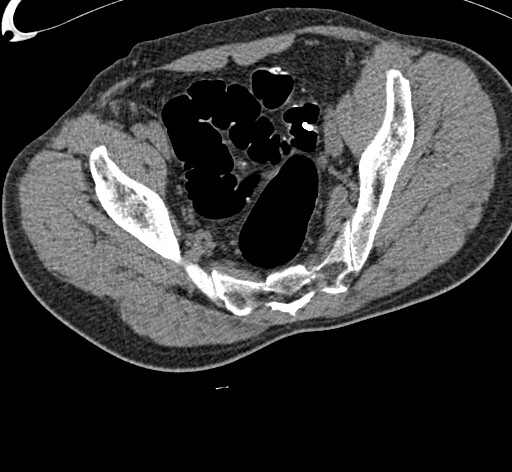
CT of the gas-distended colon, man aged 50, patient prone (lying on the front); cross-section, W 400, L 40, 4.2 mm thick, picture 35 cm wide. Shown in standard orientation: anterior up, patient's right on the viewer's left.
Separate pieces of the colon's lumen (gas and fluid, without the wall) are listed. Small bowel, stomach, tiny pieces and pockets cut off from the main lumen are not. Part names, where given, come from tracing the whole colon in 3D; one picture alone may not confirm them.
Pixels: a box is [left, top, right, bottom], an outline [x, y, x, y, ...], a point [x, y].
The slice lies about 10 cm below the top of the iliac crests. The open lumen of the colon shows in 4 places.
Sigmoid colon, on the patient's right, at outline [200, 82, 222, 82, 224, 94, 232, 86, 246, 90, 258, 106, 252, 122, 264, 120, 270, 127, 267, 139, 276, 138, 274, 160, 269, 155, 257, 158, 250, 153, 252, 140, 240, 146, 232, 138, 235, 119, 224, 127, 213, 122, 212, 114, 196, 119, 218, 134, 230, 157, 231, 168, 220, 172, 218, 178, 231, 175, 231, 190, 246, 191, 238, 208, 225, 215, 212, 216, 197, 209, 187, 188, 187, 174, 196, 166, 186, 167, 187, 161, 179, 157, 163, 114, 172, 100, 185, 96, 192, 102, 194, 97, 189, 90]: 2.8 cm wide, gas-filled, no fluid. Rectum near the sigmoid colon, near the midline, at [241, 159, 316, 264]: 3.9 cm wide, gas-filled, no fluid. Sigmoid colon, near the midline, at [254, 69, 291, 107]: 1.6 cm wide, about 5% fluid, contrast-tagged, about 220 HU, up to 4 mm deep, fluid at [273, 69, 283, 74]. Sigmoid colon, near the midline, at outline [308, 106, 315, 107, 315, 118, 312, 122, 303, 120, 301, 122, 301, 127, 308, 132, 314, 133, 313, 146, 310, 148, 306, 148, 292, 142, 297, 138, 297, 136, 291, 132, 293, 122, 285, 118, 285, 114, 289, 110, 295, 108, 302, 109]: 1.1 cm wide, gas, with bright residue at its wall.
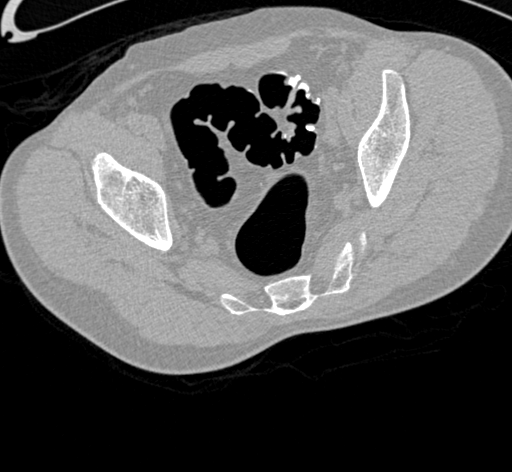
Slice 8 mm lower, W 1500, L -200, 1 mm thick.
Colon lumen: 2 pieces.
Sigmoid colon, on the patient's right, at outline [275, 71, 300, 76, 308, 86, 306, 99, 318, 107, 315, 122, 304, 125, 315, 134, 312, 149, 294, 151, 289, 163, 281, 151, 281, 165, 263, 166, 247, 158, 249, 143, 242, 150, 233, 146, 228, 137, 233, 119, 221, 130, 211, 113, 206, 120, 195, 117, 194, 125, 214, 134, 227, 164, 216, 180, 235, 183, 225, 203, 211, 206, 179, 146, 172, 109, 198, 85, 242, 88, 258, 102, 253, 116, 263, 113, 275, 123, 269, 136, 280, 132, 289, 143, 297, 124, 287, 117, 303, 109, 292, 106, 297, 95, 292, 87, 282, 106, 263, 102, 260, 80]: 2.4 cm wide, a little fluid, tagged (700 HU), fluid at [275, 71, 308, 97]. Rectum near the sigmoid colon, near the midline, at [236, 175, 307, 274]: 4.2 cm wide, no fluid.
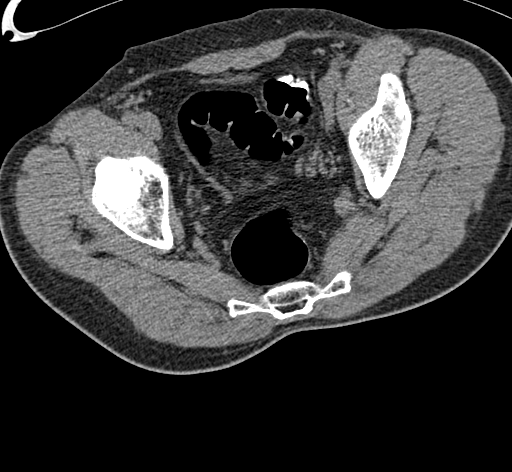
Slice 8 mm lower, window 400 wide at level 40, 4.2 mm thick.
Colon lumen: 3 pieces.
Sigmoid colon, on the patient's right, at outline [214, 93, 250, 98, 255, 107, 252, 114, 262, 113, 274, 126, 270, 137, 273, 140, 277, 134, 280, 136, 278, 154, 254, 153, 250, 142, 241, 145, 232, 132, 235, 121, 227, 119, 225, 127, 219, 128, 210, 121, 210, 109, 205, 112, 204, 122, 192, 116, 187, 119, 188, 124, 201, 134, 201, 141, 187, 135, 179, 119, 184, 106, 196, 96]: 2.0 cm wide, no fluid. Rectum, near the midline, at [232, 220, 306, 282]: 4.0 cm wide, gas-filled, no fluid. Sigmoid colon, near the midline, at [266, 76, 307, 116]: 1.6 cm wide, 20% of it is fluid, tagged bright, near 640 HU, fluid at [277, 76, 307, 90].